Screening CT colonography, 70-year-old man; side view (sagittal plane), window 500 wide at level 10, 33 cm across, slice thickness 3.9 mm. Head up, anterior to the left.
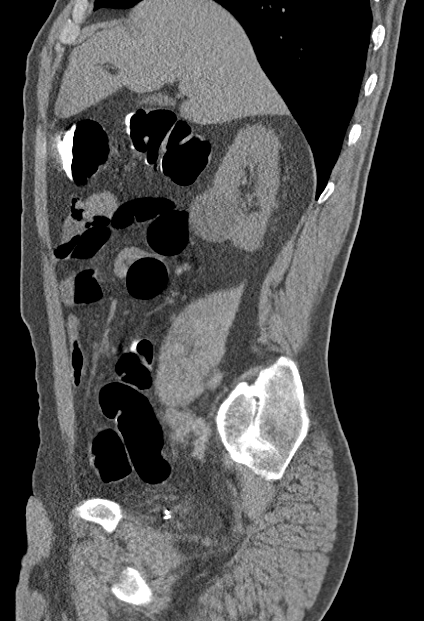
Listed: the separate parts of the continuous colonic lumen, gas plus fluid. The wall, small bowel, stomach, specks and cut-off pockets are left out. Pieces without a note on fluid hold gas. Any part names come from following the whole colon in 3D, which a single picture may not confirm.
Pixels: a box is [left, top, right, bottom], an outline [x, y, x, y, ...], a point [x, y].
The fluid lies against the front wall of the bowel, so the patient is prone.
The plane lies 7 cm right of the midline. Colon lumen: 4 pieces.
Transverse colon at [60, 120, 107, 177]: 3.2 cm wide, about 30% fluid, contrast-tagged, about 1390 HU, up to 14 mm deep, fluid at [60, 126, 77, 176]. Sigmoid colon at outline [113, 383, 129, 387, 147, 402, 160, 432, 158, 456, 167, 466, 164, 478, 147, 481, 136, 468, 119, 427, 118, 419, 123, 409, 118, 408, 111, 417, 104, 413, 100, 401, 101, 391]: 2.8 cm wide. Right colic (hepatic) flexure at outline [139, 111, 143, 111, 145, 116, 157, 111, 170, 112, 174, 116, 173, 121, 164, 132, 158, 144, 156, 157, 152, 162, 148, 160, 150, 151, 149, 142, 152, 139, 150, 135, 147, 133, 141, 135, 140, 139, 143, 150, 139, 150, 135, 146, 132, 135, 126, 130, 127, 116, 130, 114, 136, 116]: 1.8 cm wide, about 10% fluid, tagged bright, near 560 HU, up to 7 mm deep, fluid at [126, 114, 134, 133]. Right colic (hepatic) flexure running into the ascending colon at outline [180, 121, 189, 130, 174, 144, 176, 148, 193, 140, 201, 144, 206, 142, 209, 146, 203, 167, 188, 183, 179, 183, 172, 178, 178, 167, 175, 164, 171, 166, 167, 173, 163, 166, 171, 133]: 2.4 cm wide.